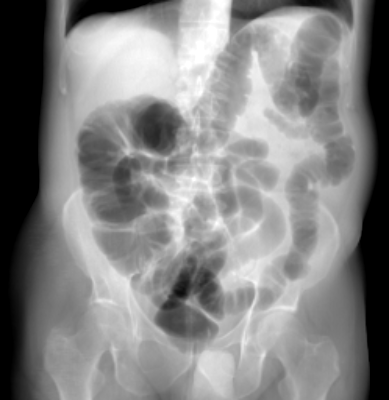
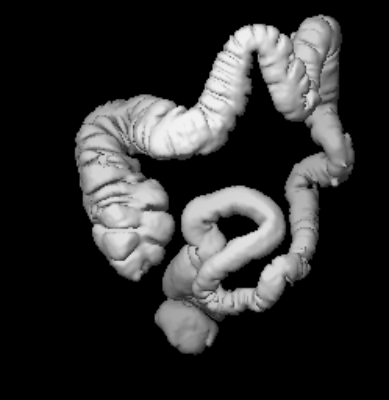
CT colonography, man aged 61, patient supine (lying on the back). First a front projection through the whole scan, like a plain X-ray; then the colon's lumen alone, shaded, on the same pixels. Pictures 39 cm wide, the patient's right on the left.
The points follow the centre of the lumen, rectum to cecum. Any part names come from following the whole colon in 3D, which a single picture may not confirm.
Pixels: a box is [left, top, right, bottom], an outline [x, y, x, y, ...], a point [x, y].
Rectum: [200, 345] to [183, 321] to [201, 299] to [211, 300].
Rectosigmoid region: [211, 300] to [190, 283] to [183, 273].
Sigmoid colon: [183, 273] to [207, 260] to [204, 235] to [210, 207] to [248, 203] to [273, 228] to [245, 250] to [212, 269] to [205, 290] to [235, 304] to [267, 298] to [282, 269] to [297, 265] to [303, 246].
Junction of the sigmoid and descending colon: [303, 246] to [301, 222] to [297, 188] to [306, 173].
Descending colon: [306, 173] to [337, 169] to [332, 138] to [320, 110] to [319, 76] to [319, 58].
Splenic flexure: [319, 58] to [318, 36] to [306, 65].
Transverse colon: [306, 65] to [296, 100] to [285, 89] to [271, 54] to [241, 47] to [230, 86] to [214, 121] to [182, 137] to [161, 133] to [158, 127] to [152, 122].
Right colic (hepatic) flexure: [152, 122] to [121, 120] to [103, 140].
Ascending colon: [103, 140] to [105, 166] to [112, 185].
Upper cecum or lowest ascending colon: [112, 185] to [130, 205].
Cecum: [130, 205] to [134, 242].
The colon measures 164 cm along its middle. Gas 1,810 mL, fluid 20 mL. The lumen is widest in the cecum (4.6 cm). Above the top of the iliac crests, the splenic flexure rises 14 cm and the hepatic flexure 6 cm.